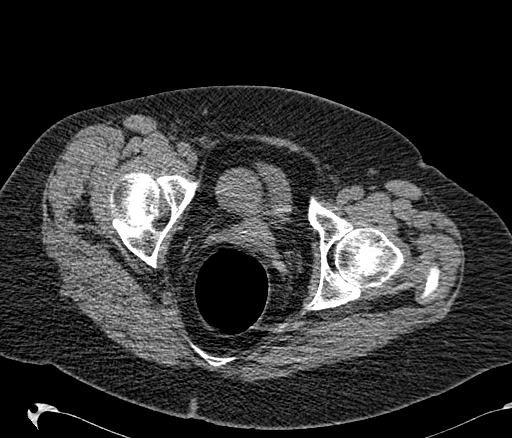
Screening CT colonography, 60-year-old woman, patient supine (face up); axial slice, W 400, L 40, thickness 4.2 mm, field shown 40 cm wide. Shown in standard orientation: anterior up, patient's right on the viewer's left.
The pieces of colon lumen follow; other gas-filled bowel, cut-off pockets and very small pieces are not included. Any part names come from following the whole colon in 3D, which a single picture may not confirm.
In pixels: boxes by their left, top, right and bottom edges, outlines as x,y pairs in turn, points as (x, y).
Level: about 13 cm below the top of the iliac crests. The open lumen of the colon shows in one place.
1. Rectum, near the midline: (l=197, t=252, r=266, b=331); 5.1 cm wide; no fluid.